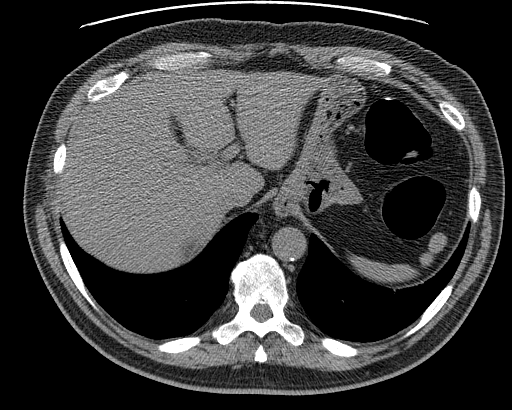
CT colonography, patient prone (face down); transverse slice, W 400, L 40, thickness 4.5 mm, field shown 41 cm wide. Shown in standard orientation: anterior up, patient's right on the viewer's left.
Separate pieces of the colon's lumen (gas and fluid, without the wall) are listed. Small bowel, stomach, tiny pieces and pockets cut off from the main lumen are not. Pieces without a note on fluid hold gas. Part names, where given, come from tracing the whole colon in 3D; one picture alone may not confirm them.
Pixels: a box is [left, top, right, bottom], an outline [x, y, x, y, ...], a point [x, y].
The slice lies about 23 cm above the iliac crests. Colon lumen: 2 pieces.
Transverse colon near the left colic (splenic) flexure, on the patient's left, at [366, 100, 429, 162]: 4.0 cm wide. Descending colon near the left colic (splenic) flexure, on the patient's left, at [383, 178, 444, 237]: 4.0 cm wide.